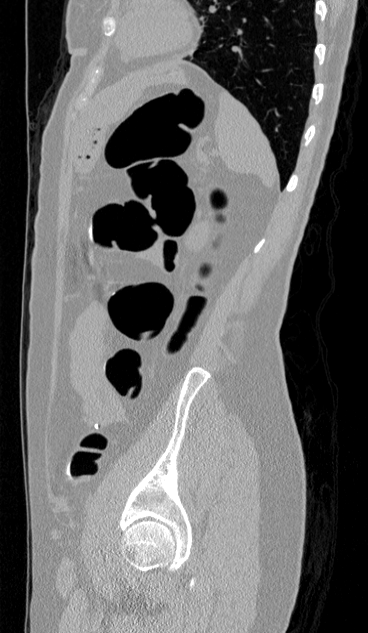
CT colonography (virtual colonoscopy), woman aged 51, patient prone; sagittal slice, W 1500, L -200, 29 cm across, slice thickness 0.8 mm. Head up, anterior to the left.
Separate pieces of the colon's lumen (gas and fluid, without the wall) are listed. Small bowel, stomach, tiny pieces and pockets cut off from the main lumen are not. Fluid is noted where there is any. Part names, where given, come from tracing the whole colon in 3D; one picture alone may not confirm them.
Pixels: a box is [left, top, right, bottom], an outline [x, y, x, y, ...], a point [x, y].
The plane lies 8 cm left of the midline. The open lumen of the colon shows in 8 places.
1. Sigmoid colon: [66, 452, 100, 475]; 1.7 cm wide; 10% of it is fluid, tagged (460 HU), up to 5 mm deep, fluid at [66, 461, 71, 475].
2. Sigmoid colon: [81, 434, 106, 449]; 1.1 cm wide.
3. Transverse colon: outline [161, 160, 170, 160, 183, 171, 185, 185, 193, 196, 194, 210, 183, 233, 168, 235, 155, 222, 150, 227, 156, 238, 144, 249, 122, 249, 115, 240, 110, 241, 111, 246, 95, 242, 89, 228, 94, 227, 95, 213, 107, 205, 123, 207, 134, 201, 152, 219, 157, 217, 152, 195, 139, 197, 127, 170, 151, 162, 147, 167, 150, 169]; 3.2 cm wide; under 5% fluid, tagged (570 HU), up to 4 mm deep, fluid at [89, 226, 93, 237].
4. Left colic (splenic) flexure running into the transverse colon: outline [183, 89, 189, 89, 202, 101, 203, 115, 193, 127, 182, 122, 177, 124, 190, 136, 182, 153, 139, 159, 122, 167, 108, 163, 106, 145, 125, 120, 145, 103, 170, 93, 176, 96]; 4.1 cm wide.
5. Junction of the sigmoid and descending colon: [106, 349, 140, 396]; 2.5 cm wide.
6. Transverse colon: [108, 283, 172, 339]; 3.7 cm wide.
7. Descending colon: outline [194, 296, 202, 297, 204, 299, 203, 305, 197, 314, 193, 324, 186, 332, 184, 340, 177, 349, 172, 351, 169, 349, 171, 338, 178, 330, 187, 309, 189, 299]; 1.1 cm wide.
8. Descending colon: [212, 192, 225, 207]; 1.0 cm wide.